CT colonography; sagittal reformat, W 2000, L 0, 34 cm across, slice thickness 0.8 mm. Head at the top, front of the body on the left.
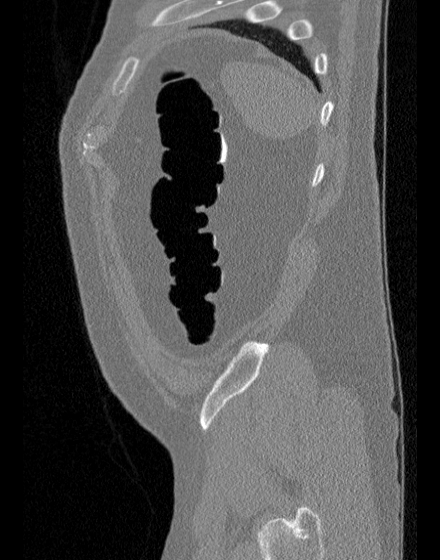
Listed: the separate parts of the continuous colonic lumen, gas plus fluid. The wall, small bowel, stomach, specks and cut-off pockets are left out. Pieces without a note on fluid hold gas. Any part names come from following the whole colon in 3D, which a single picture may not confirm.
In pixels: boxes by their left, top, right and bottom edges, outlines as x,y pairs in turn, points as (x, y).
The fluid lies against the back wall of the bowel, so the patient is supine.
The plane lies 13 cm left of the midline. The open lumen of the colon shows in 2 places.
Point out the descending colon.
Outline (186,79,198,84,210,109,220,114,212,131,222,133,226,144,213,203,193,208,207,218,196,230,212,235,217,257,210,265,220,271,216,290,203,296,213,306,212,330,196,344,170,299,177,284,170,271,176,257,168,257,150,215,154,186,163,177,173,178,162,168,171,148,162,143,158,96,168,84), 4.5 cm wide, under 5% fluid, tagged bright, near 930 HU, up to 9 mm deep, fluid at (l=216, t=134, r=226, b=166).
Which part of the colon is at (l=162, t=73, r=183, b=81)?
Left colic (splenic) flexure, 0.5 cm wide.